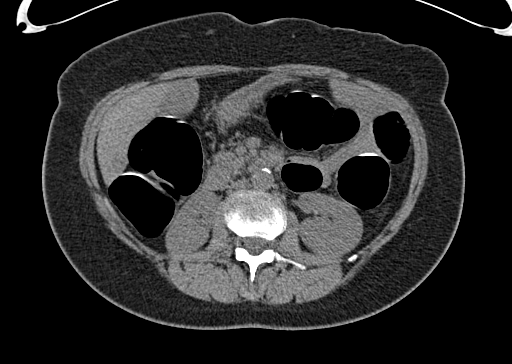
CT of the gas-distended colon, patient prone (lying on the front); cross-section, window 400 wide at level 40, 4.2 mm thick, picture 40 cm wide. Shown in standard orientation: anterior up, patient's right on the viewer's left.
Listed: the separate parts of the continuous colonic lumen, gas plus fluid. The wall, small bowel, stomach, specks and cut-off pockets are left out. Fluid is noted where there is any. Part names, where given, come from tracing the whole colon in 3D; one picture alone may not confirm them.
Pixels: a box is [left, top, right, bottom], an outline [x, y, x, y, ...], a point [x, y].
Height: about 8 cm above the iliac crests. The open lumen of the colon shows in 5 places.
Ascending colon near the hepatic flexure, on the patient's right, at outline [124, 176, 141, 179, 172, 207, 168, 221, 164, 225, 151, 228, 151, 235, 141, 232, 110, 195, 111, 186]: 3.0 cm wide, gas, with bright residue at its wall. Transverse colon running into the hepatic flexure, on the patient's right, at outline [161, 118, 169, 119, 175, 125, 187, 125, 197, 137, 200, 176, 189, 193, 180, 192, 173, 182, 159, 175, 153, 167, 142, 171, 131, 163, 145, 150, 143, 145, 139, 145, 130, 153, 136, 137]: 4.0 cm wide, gas, with bright residue at its wall. Transverse colon, near the midline, at [270, 100, 282, 125]: 0.9 cm wide. Transverse colon near the left colic (splenic) flexure, on the patient's left, at [282, 93, 358, 148]: 3.4 cm wide. Descending colon, on the patient's left, at [339, 157, 388, 206]: 3.7 cm wide, gas, with bright residue at its wall.